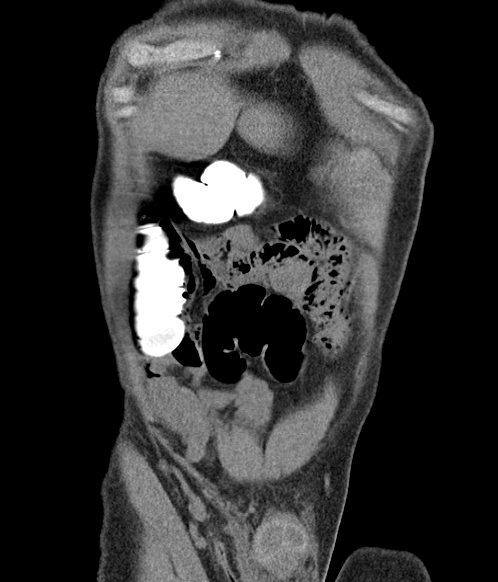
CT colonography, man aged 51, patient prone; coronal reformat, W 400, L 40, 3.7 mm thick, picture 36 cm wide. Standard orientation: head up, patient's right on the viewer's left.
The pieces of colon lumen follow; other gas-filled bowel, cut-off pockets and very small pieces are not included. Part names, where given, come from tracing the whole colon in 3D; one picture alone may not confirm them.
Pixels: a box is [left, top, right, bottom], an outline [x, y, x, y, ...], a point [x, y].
3 separate pieces of colon lumen.
| Part | Side | Place | Width | Content |
| --- | --- | --- | --- | --- |
| ascending colon near the cecum | on the patient's right | [132, 224, 184, 356] | 3.6 cm | filled with fluid, tagged (650 HU) |
| transverse colon | near the midline | [176, 163, 258, 220] | 3.4 cm | fluid-filled, almost no gas, tagged bright, near 940 HU |
| sigmoid colon | near the midline | [205, 286, 302, 379] | 3.0 cm | no fluid |